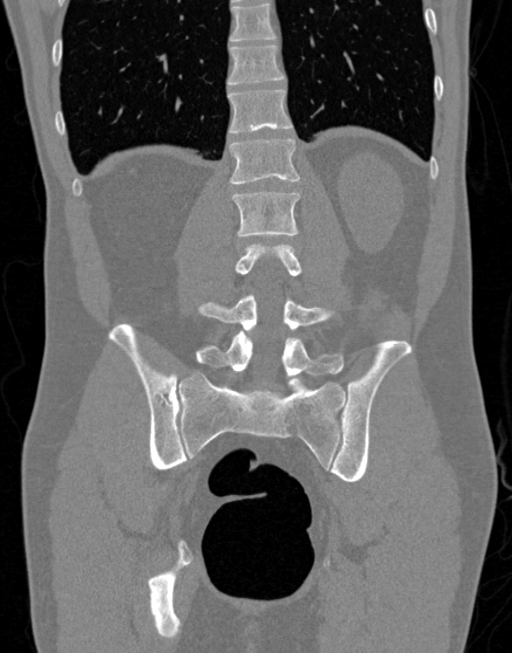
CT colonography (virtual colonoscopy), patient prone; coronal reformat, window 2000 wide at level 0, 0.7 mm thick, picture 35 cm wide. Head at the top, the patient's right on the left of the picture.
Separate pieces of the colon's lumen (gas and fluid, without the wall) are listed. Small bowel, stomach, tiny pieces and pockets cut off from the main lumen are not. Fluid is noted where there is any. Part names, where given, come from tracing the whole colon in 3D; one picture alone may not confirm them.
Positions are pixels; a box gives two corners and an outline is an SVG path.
The open lumen of the colon shows in one place.
1. Rectum near the sigmoid colon, across the midline: x1=202 y1=449 x2=313 y2=599; 6.7 cm wide.